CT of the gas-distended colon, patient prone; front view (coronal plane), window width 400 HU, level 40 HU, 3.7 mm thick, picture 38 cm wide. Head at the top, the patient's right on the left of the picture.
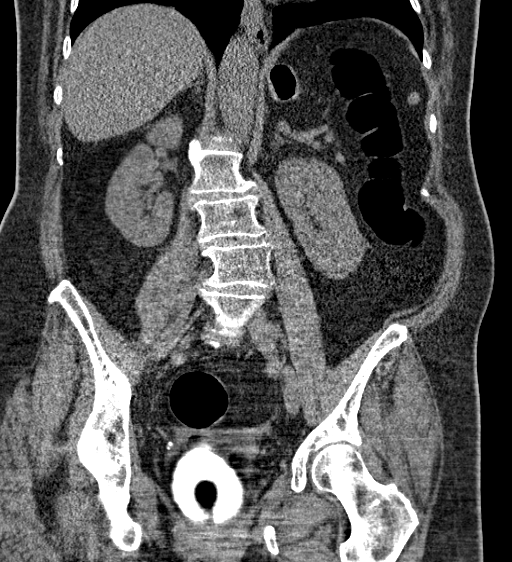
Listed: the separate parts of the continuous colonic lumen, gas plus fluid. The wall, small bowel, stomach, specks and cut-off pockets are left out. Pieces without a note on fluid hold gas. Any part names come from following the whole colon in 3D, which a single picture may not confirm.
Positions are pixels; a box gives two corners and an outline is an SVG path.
6 separate pieces of colon lumen.
| Part | Side | Place | Width | Content |
| --- | --- | --- | --- | --- |
| colon | - | x1=171 y1=373 x2=224 y2=426 | 3.8 cm | gas |
| rectum | - | x1=173 y1=451 x2=240 y2=520 | 4.3 cm | filled with fluid, tagged bright, near 780 HU |
| colon | on the patient's left | x1=334 y1=53 x2=383 y2=95 | 2.7 cm | gas |
| colon | on the patient's left | outline M379 94L385 96L397 135L395 146L397 148L388 154H376L366 147L367 138L385 128L386 123L367 128L361 127L350 118V109L355 101Z | 2.2 cm | gas |
| colon | on the patient's left | outline M374 181L393 184L402 201L400 206L402 212L410 213L415 218L418 227L415 233L405 240L394 241L392 238L380 235L365 217L360 195L368 184Z | 2.9 cm | gas |
| colon | on the patient's left | x1=376 y1=162 x2=393 y2=176 | 1.0 cm | gas |